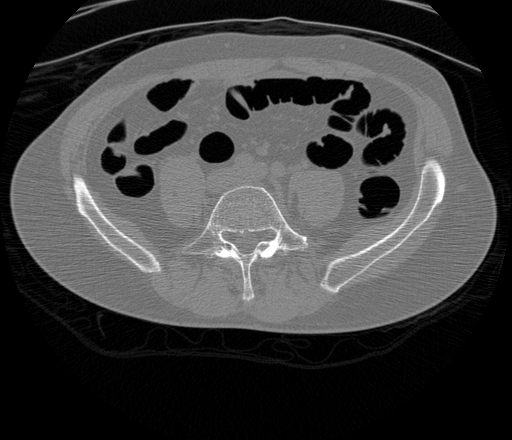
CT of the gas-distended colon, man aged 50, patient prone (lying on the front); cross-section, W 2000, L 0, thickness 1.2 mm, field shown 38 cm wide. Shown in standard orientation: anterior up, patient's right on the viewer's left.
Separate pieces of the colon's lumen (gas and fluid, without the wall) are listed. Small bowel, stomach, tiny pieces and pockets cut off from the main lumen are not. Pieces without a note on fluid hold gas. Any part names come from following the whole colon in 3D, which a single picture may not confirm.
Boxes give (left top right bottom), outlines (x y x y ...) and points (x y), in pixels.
Level: about 2 cm below the top of the iliac crests. Colon lumen: one piece.
Sigmoid-descending junction, on the patient's left, at (359 177 398 217): 2.3 cm wide.